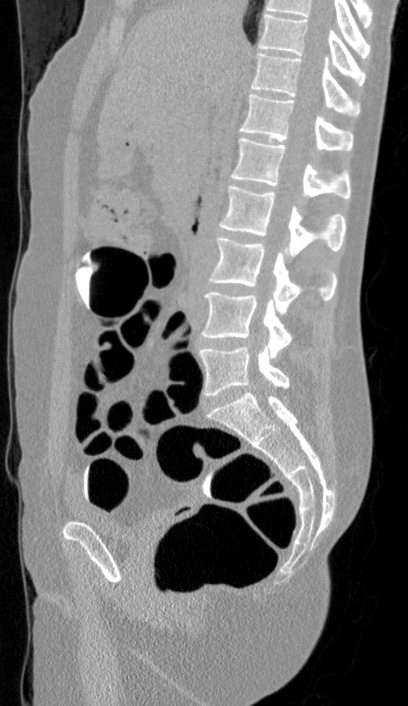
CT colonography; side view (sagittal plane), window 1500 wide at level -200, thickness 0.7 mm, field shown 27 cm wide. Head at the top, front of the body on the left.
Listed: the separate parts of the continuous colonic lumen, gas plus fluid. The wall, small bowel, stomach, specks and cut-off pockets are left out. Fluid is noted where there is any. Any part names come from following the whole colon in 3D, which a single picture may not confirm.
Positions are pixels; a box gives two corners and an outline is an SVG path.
Patient prone (lying on the front): fluid settles along the anterior wall.
The plane lies in the midline. The open lumen of the colon shows in 7 places.
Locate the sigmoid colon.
x1=84 y1=458 x2=127 y2=510, 2.9 cm wide, fluid fills about 10%, contrast-tagged, about 530 HU, up to 5 mm deep, fluid at x1=84 y1=467 x2=90 y2=499; outline M181 426L206 429L207 432L209 429L220 430L236 438L238 448L214 457L207 453L203 444L195 440L191 451L201 461L200 471L194 477L179 481L167 475L161 467L157 447L167 430Z, 2.3 cm wide; x1=212 y1=454 x2=269 y2=501, 2.4 cm wide, gas, with bright residue at its wall; sigmoid colon near the rectum, x1=264 y1=482 x2=281 y2=494, 0.6 cm wide.
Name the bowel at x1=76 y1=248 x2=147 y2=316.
Transverse colon, 3.3 cm wide, 15% of it is fluid, tagged (1170 HU), up to 12 mm deep, fluid at x1=83 y1=252 x2=91 y2=262 and x1=76 y1=269 x2=93 y2=310.
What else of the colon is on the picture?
Rectum, x1=155 y1=505 x2=276 y2=590, 4.8 cm wide.
Rectosigmoid region, x1=248 y1=499 x2=294 y2=546, 2.4 cm wide.